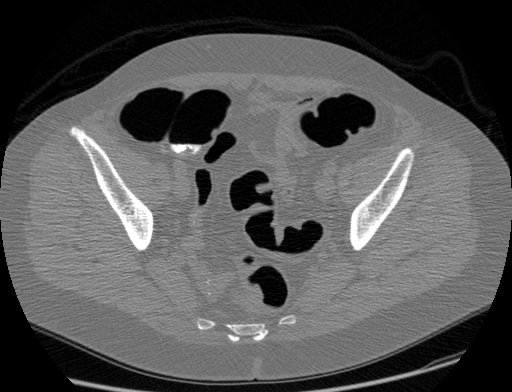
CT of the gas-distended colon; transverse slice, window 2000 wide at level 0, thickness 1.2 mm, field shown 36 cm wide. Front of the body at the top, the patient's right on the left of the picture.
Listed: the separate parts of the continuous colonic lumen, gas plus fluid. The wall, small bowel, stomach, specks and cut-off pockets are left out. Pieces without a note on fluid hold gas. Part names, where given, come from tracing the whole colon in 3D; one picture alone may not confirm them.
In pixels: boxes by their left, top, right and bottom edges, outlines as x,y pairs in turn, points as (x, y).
The fluid lies against the posterior wall of the bowel, so the patient is supine.
Level: about 10 cm below the top of the iliac crests. The open lumen of the colon shows in 5 places.
Cecum, on the patient's right, at (l=120, t=88, r=229, b=152): 3.2 cm wide, about 5% fluid, tagged (900 HU), up to 8 mm deep, fluid at (l=170, t=142, r=202, b=152). Sigmoid colon, near the midline, at outline (253,171,262,172,266,176,267,181,255,183,253,188,259,195,271,192,269,195,271,204,256,201,245,208,236,209,233,206,230,195,232,183): 1.7 cm wide. Sigmoid colon, on the patient's left, at outline (270,211,272,211,272,219,268,223,273,229,272,234,276,246,281,245,287,227,299,231,304,228,302,225,308,221,320,225,319,238,314,240,315,242,310,248,298,252,272,250,257,245,247,232,246,224,251,217): 1.6 cm wide. Rectosigmoid region, near the midline, at outline (262,267,273,268,282,278,286,289,286,295,282,304,272,305,264,302,265,297,260,284,258,282,251,281,250,276): 1.6 cm wide. Sigmoid colon, on the patient's left, at outline (345,94,368,102,374,111,373,120,367,126,358,126,357,131,353,133,345,128,343,131,347,136,344,141,323,146,305,133,301,120,310,112,317,118,318,107,323,101,337,99): 2.4 cm wide.